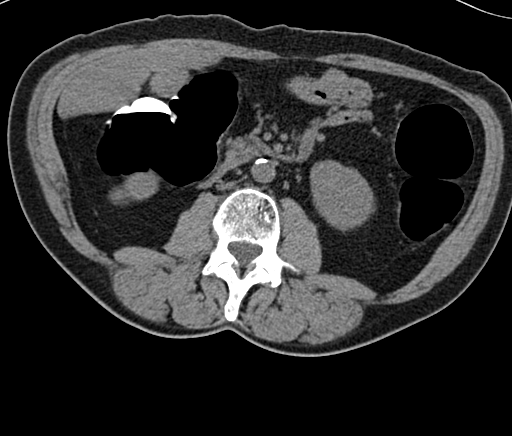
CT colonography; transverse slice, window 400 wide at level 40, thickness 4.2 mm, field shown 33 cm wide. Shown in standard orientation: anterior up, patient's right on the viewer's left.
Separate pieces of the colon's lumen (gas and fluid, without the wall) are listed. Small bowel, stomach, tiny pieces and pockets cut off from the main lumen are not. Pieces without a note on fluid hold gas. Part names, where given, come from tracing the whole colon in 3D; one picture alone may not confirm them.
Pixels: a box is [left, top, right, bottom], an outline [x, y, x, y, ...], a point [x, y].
Position: prone, as the fluid layers on the anterior side.
The slice lies about 5 cm above the iliac crests. The open lumen of the colon shows in 4 places.
Ascending colon, on the patient's right, at [100, 142, 116, 172]: 0.8 cm wide. Hepatic flexure running into the ascending colon, on the patient's right, at outline [203, 77, 218, 79, 236, 98, 230, 120, 213, 141, 212, 167, 201, 177, 181, 184, 172, 182, 148, 162, 144, 168, 123, 172, 110, 136, 115, 113, 138, 99, 152, 98, 167, 106, 167, 119, 175, 126, 179, 115, 170, 103, 180, 101, 181, 92]: 3.8 cm wide, about 5% fluid, tagged bright, near 1000 HU, up to 12 mm deep, fluid at [115, 98, 169, 116]. Transverse colon, on the patient's left, at [397, 106, 471, 176]: 4.3 cm wide. Descending colon, on the patient's left, at [402, 179, 461, 236]: 2.8 cm wide.